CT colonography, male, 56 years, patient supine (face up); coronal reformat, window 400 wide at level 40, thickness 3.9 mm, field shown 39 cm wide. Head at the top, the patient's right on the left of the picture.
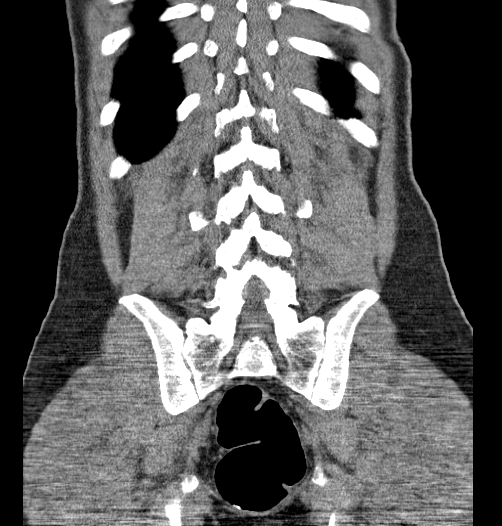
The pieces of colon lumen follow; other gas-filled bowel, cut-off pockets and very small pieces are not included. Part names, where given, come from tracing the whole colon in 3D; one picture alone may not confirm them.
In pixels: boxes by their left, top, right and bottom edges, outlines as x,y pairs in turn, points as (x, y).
One piece of colon lumen.
1. Rectum near the sigmoid colon, near the midline: (l=216, t=386, r=304, b=509); 4.7 cm wide; gas, with bright residue at its wall.